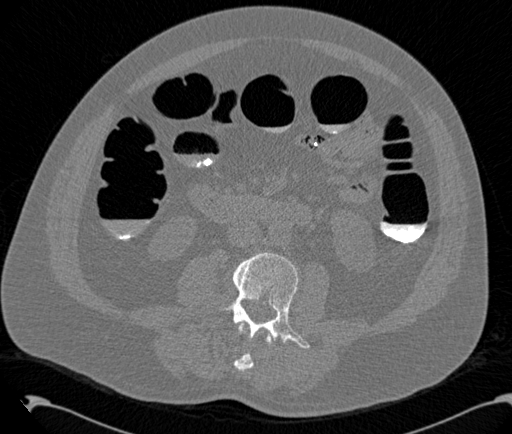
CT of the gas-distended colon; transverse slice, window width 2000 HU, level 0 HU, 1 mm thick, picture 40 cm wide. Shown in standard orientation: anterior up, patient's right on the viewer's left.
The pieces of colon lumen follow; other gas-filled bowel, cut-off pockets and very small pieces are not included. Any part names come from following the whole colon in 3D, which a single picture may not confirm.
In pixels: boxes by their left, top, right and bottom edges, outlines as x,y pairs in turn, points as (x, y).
Patient supine (lying on the back): fluid settles along the back wall.
The slice lies about 4 cm above the iliac crests. 9 separate pieces of colon lumen.
1. Hepatic flexure, on the patient's right: (l=98, t=118, r=165, b=241); 4.2 cm wide; about 15% fluid, near 140 HU, up to 20 mm deep, fluid at (l=102, t=217, r=151, b=241).
2. Cecum, on the patient's right: (l=153, t=74, r=214, b=118); 2.7 cm wide; no fluid.
3. Cecum, on the patient's right: (l=173, t=132, r=217, b=167); 2.6 cm wide; 45% of it is fluid, near 150 HU, up to 13 mm deep, fluid at (l=173, t=151, r=217, b=167).
4. Transverse colon, near the midline: (l=241, t=75, r=293, b=132); 3.3 cm wide; fluid fills about 5%, contrast-tagged, about 280 HU, up to 8 mm deep, fluid at (l=260, t=123, r=290, b=132).
5. Transverse colon, on the patient's left: (l=311, t=76, r=366, b=133); 3.8 cm wide; fluid fills about 10%, tagged bright, near 310 HU, up to 9 mm deep, fluid at (l=319, t=122, r=349, b=133).
6. Descending colon, on the patient's left: (l=381, t=173, r=427, b=243); 3.3 cm wide; 25% of it is fluid, tagged (1580 HU), up to 19 mm deep, fluid at (l=381, t=220, r=425, b=243).
7. Descending colon, on the patient's left: (l=383, t=142, r=411, b=158); 1.2 cm wide; gas only.
8. Descending colon, on the patient's left: (l=384, t=116, r=408, b=139); 1.3 cm wide; no fluid.
9. Descending colon, on the patient's left: (l=388, t=163, r=410, b=169); 0.6 cm wide; filled with gas.